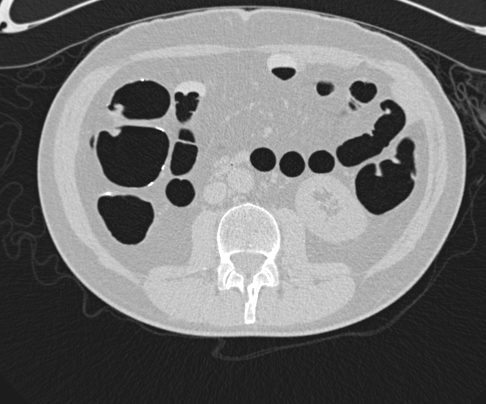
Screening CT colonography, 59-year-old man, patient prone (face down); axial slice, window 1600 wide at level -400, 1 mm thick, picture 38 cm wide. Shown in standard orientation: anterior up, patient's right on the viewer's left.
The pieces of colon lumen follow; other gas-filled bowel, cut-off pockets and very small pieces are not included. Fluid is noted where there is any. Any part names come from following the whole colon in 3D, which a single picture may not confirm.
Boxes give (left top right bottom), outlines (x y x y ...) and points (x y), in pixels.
Level: about 5 cm above the top of the iliac crests. 4 separate pieces of colon lumen.
1. Colon, on the patient's right: (97 126 168 186); 4.4 cm wide; gas-filled; some tagged residue lies along the wall.
2. Colon, on the patient's right: (98 196 153 243); 3.4 cm wide.
3. Colon, on the patient's right: (109 81 169 118); 2.9 cm wide.
4. Colon, on the patient's left: outline (404 139 413 144 414 171 409 173 413 182 412 188 408 195 393 207 381 213 371 212 357 196 357 175 362 168 373 164 374 175 382 177 381 162 390 160 394 164 400 164 401 161 396 156 397 148); 2.8 cm wide.